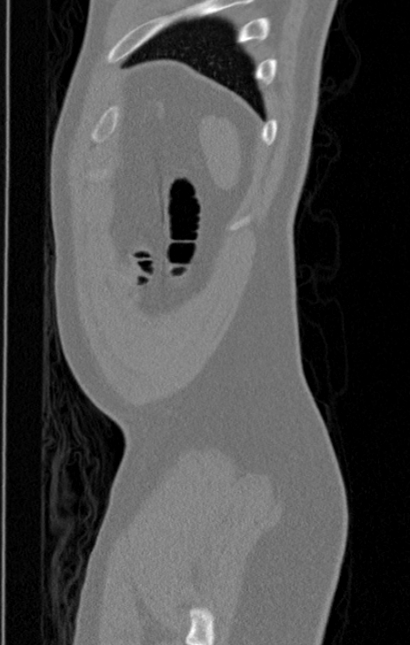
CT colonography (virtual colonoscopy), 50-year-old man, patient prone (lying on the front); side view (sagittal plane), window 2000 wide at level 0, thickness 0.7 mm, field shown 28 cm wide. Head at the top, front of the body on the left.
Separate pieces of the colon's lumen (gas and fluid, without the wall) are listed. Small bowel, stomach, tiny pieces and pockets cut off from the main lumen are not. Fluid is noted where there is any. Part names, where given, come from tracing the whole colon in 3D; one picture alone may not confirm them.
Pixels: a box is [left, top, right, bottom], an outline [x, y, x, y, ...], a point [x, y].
The plane lies 14 cm left of the midline. Colon lumen: 2 pieces.
1. Descending colon: [169, 179, 198, 239]; 1.9 cm wide.
2. Descending colon: [169, 243, 193, 262]; 1.3 cm wide.